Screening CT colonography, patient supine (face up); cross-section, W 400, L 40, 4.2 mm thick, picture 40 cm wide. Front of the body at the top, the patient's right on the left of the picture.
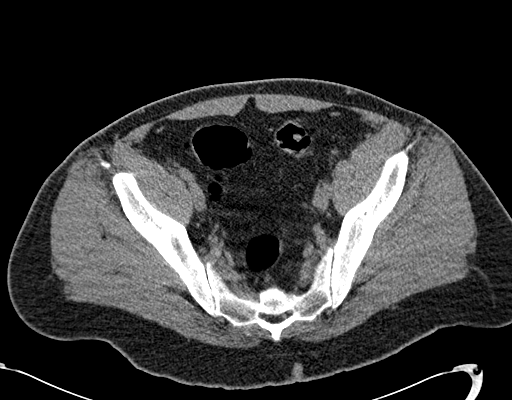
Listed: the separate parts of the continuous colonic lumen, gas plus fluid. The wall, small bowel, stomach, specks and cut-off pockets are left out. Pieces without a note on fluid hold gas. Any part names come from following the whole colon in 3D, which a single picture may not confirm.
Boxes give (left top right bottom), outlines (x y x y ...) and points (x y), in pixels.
Level: about 10 cm below the top of the iliac crests. 3 separate pieces of colon lumen.
1. Loop of colon, on the patient's right: (193 127 245 165); 2.9 cm wide.
2. Loop of colon, near the midline: (249 239 277 263); 1.8 cm wide.
3. Loop of colon, on the patient's left: outline (288 125 296 128 290 133 290 138 296 145 298 145 306 139 308 140 308 142 298 148 284 146 286 145 285 141 281 137 278 137 280 132); 0.7 cm wide.